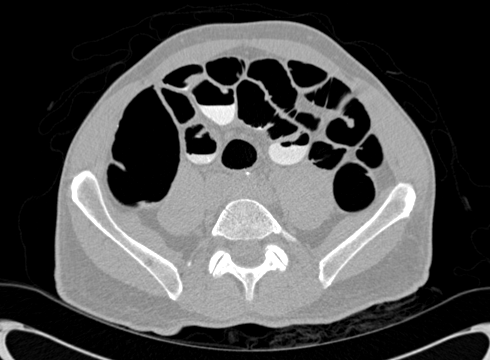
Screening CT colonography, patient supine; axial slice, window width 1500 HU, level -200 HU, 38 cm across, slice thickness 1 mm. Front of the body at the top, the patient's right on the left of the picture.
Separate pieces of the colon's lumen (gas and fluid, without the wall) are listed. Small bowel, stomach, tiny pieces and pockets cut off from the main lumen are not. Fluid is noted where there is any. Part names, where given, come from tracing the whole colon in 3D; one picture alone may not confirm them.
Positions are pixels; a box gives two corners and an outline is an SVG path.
Level: about 3 cm below the top of the iliac crests. The open lumen of the colon shows in 2 places.
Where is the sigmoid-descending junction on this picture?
On the patient's left, x1=334 y1=163 x2=374 y2=210, 3.0 cm wide.
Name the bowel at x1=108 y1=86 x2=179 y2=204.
Cecum, 4.9 cm wide.